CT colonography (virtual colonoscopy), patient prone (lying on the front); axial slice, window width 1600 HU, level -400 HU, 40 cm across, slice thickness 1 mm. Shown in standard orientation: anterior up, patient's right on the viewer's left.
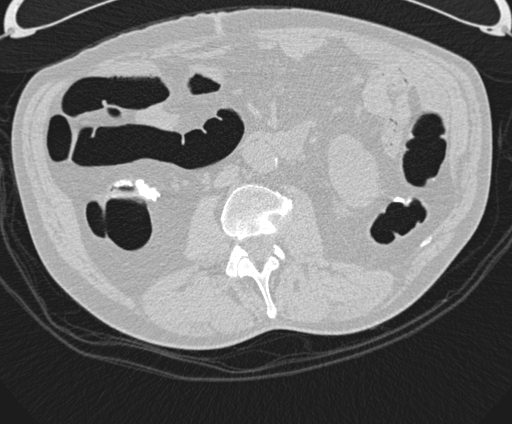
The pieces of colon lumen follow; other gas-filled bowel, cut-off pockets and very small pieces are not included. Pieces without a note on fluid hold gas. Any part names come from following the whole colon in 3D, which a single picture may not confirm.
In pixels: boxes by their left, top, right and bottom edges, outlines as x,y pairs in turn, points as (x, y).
Height: about 4 cm above the iliac crests. The open lumen of the colon shows in 3 places.
1. Ascending colon, on the patient's right: (l=86, t=199, r=150, b=249); 3.5 cm wide.
2. Descending colon, on the patient's left: outline (415,200,419,202,425,211,425,215,421,221,418,219,403,234,392,230,393,238,386,243,379,242,373,237,371,228,374,222,381,214,386,212,391,203,400,203,404,207,408,207); 2.1 cm wide; gas, with bright residue at its wall.
3. Sigmoid colon, on the patient's left: (l=403, t=114, r=445, b=185); 2.7 cm wide.